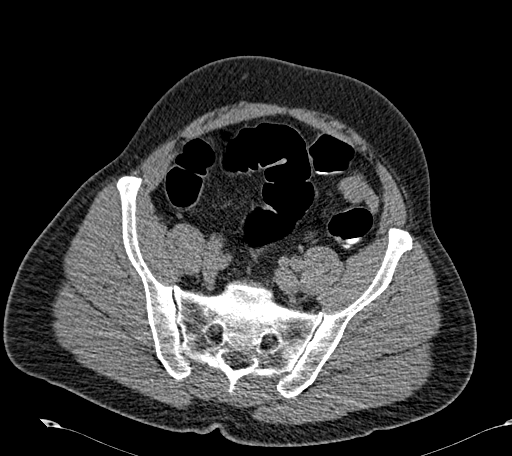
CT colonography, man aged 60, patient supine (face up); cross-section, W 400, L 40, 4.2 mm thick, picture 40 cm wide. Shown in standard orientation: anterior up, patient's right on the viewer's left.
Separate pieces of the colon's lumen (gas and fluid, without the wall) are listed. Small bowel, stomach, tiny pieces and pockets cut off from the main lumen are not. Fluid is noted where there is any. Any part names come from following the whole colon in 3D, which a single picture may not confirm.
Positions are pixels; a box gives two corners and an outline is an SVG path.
Level: about 7 cm below the iliac crests. The open lumen of the colon shows in 5 places.
1. Colonic loop, on the patient's right: x1=167 y1=169 x2=200 y2=204; 2.3 cm wide.
2. Colonic loop, on the patient's right: outline M196 140L206 144L212 152L210 163L202 165L204 170L203 174L177 162V158L179 156L187 154L186 147L191 142Z; 1.8 cm wide.
3. Colonic loop, near the midline: outline M263 124L287 127L301 139L309 168L303 182L311 186L312 197L280 235L257 241L249 232L250 221L256 214L280 215L265 200L266 184H276L265 172L285 165L288 158L281 156L264 165L259 160L255 168L247 165L244 169L230 166L227 159L228 147L243 130H254Z; 3.0 cm wide.
4. Colonic loop, on the patient's left: x1=310 y1=136 x2=352 y2=170; 2.3 cm wide; gas, with bright residue at its wall.
5. Colonic loop, on the patient's left: x1=329 y1=209 x2=371 y2=237; 2.0 cm wide; gas, with bright residue at its wall.
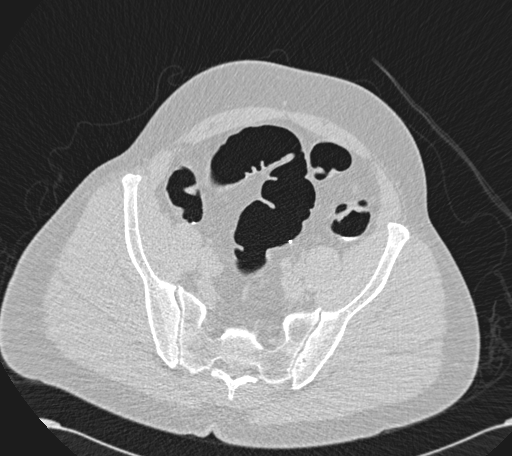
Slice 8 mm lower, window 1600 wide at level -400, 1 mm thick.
4 separate pieces of colon lumen.
1. Colonic loop, on the patient's right: outline M183 168L192 173L194 182L183 187L182 190L186 194L192 196H195L198 193L201 202V216L197 221H188L187 218L183 217L185 209L173 203L167 189L169 179L173 173Z; 1.4 cm wide.
2. Colonic loop, near the midline: outline M262 126L283 128L298 140L305 161L303 177L313 188L314 200L298 233L280 245L267 247L264 262L246 270L239 268L235 253L244 250L234 237L240 216L255 201L271 209L276 207L262 196V187L266 181H276L278 177L270 175L271 172L290 162L295 154L288 152L266 165L261 159L260 169L251 165V171H244L242 178L227 183L214 179L211 164L229 137L245 128Z; 3.4 cm wide.
3. Colonic loop, on the patient's left: outline M320 143H332L346 150L350 156L349 165L342 170L331 167L323 178H317L315 176L316 174L326 173L321 166H312L311 163V152L313 148Z; 2.0 cm wide.
4. Colonic loop, on the patient's left: x1=332 y1=211 x2=369 y2=236; 1.7 cm wide; gas-filled; some tagged residue lies along the wall.
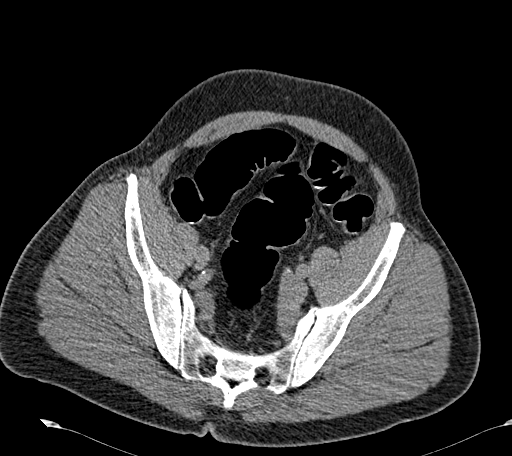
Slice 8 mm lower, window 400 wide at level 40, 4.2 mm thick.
The open lumen of the colon shows in 4 places.
1. Colonic loop, near the midline: outline M266 130L289 137L292 146L286 157L267 163V156L263 154L262 166L253 161L254 168H248L249 178L230 193L220 210L210 213L204 209L194 220L183 217L173 200L178 185L190 180L197 199L205 205L196 176L208 155L234 135Z; 3.5 cm wide.
2. Colonic loop, near the midline: outline M287 176H299L307 184L312 197L310 214L303 218V232L294 241L263 246L266 252L273 251L277 259L255 295L243 300L234 294L223 265L231 243L241 241L233 236L234 225L243 208L254 200L274 204L265 188L272 180Z; 3.6 cm wide.
3. Colonic loop, on the patient's left: outline M321 145L337 151L343 157L342 161L333 156L329 157V162L335 166L330 170V175L334 176L339 173L336 178L337 182L350 181L337 198L330 202L322 200L320 194L333 184L326 183L318 185L316 184L317 182L326 178L321 175L312 177L308 173L312 166L313 156L320 150L318 147Z; 1.5 cm wide.
4. Colonic loop, on the patient's left: outline M358 196H364L370 200L372 204L371 212L368 215L362 214L359 219L354 223L353 221H349L346 217L337 219L334 214V208L340 204L343 205L349 200Z; 1.5 cm wide.